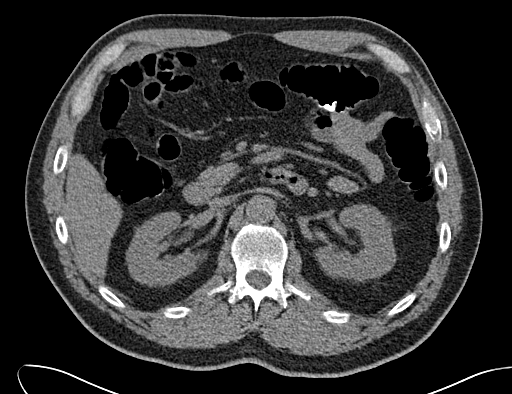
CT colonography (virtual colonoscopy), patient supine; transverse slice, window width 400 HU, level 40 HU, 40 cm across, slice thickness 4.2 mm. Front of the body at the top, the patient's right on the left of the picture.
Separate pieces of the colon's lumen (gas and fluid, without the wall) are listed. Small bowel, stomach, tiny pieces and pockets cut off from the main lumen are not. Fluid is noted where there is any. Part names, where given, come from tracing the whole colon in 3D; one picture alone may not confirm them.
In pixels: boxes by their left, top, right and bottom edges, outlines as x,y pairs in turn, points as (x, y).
The slice lies about 10 cm above the iliac crests. The open lumen of the colon shows in 6 places.
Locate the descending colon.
On the patient's left, outline (394,118,408,122,413,131,419,128,424,137,424,158,428,170,412,179,401,177,400,171,405,167,402,164,396,165,394,163,395,157,388,151,394,134,384,134,383,131,385,126), 2.6 cm wide; on the patient's left, (l=412, t=179, r=429, b=187), 0.4 cm wide; on the patient's left, (l=417, t=188, r=431, b=198), 0.6 cm wide.
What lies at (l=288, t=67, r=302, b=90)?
Transverse colon, 1.1 cm wide.
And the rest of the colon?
Ascending colon near the right colic (hepatic) flexure, on the patient's right, (l=105, t=140, r=159, b=201), 2.6 cm wide.
Transverse colon, on the patient's left, outline (318,67,322,69,333,67,339,75,343,68,353,70,362,76,365,83,368,78,374,79,377,84,376,91,370,96,360,97,348,105,345,104,338,111,339,101,337,99,321,103,317,97,308,94,303,89,308,69), 2.5 cm wide, gas, with bright residue at its wall.
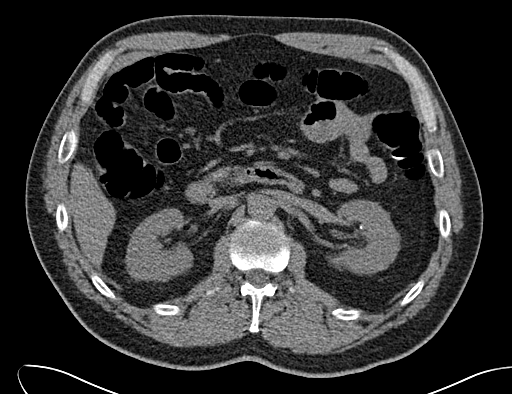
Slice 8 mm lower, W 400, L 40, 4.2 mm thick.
5 separate pieces of colon lumen.
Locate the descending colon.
On the patient's left, outline (391,114,404,114,409,121,416,120,417,133,415,140,419,143,419,149,405,155,396,155,394,154,395,152,404,149,408,145,404,142,396,142,390,145,379,136,378,133,383,123), 2.1 cm wide; on the patient's left, (l=400, t=155, r=421, b=166), 0.6 cm wide.
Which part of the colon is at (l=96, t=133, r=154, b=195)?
Ascending colon near the right colic (hepatic) flexure, 2.3 cm wide.
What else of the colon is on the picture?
Transverse colon, on the patient's left, (l=309, t=72, r=315, b=91), 0.5 cm wide.
Transverse colon, on the patient's left, (l=319, t=71, r=360, b=97), 1.6 cm wide.
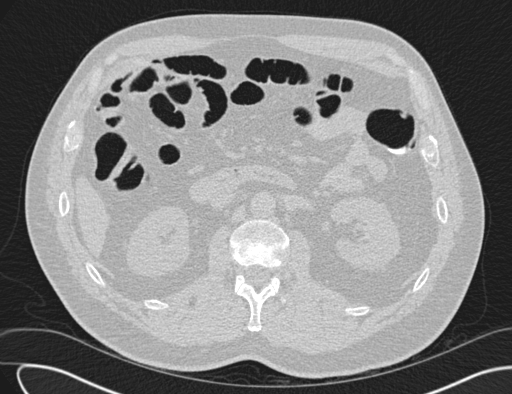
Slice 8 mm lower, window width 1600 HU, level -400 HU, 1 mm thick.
5 separate pieces of colon lumen.
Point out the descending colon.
On the patient's left, (l=367, t=109, r=413, b=147), 2.5 cm wide, gas, with bright residue at its wall.
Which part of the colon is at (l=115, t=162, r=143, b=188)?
Ascending colon, 1.4 cm wide.
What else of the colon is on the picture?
Ascending colon, on the patient's right, outline (107,133,116,134,125,143,125,146,122,154,107,176,103,179,99,179,96,176,98,158,95,148,101,137), 2.1 cm wide.
Transverse colon, on the patient's left, (l=327, t=75, r=339, b=89), 0.9 cm wide.
Transverse colon, on the patient's left, (l=342, t=78, r=351, b=91), 0.7 cm wide.